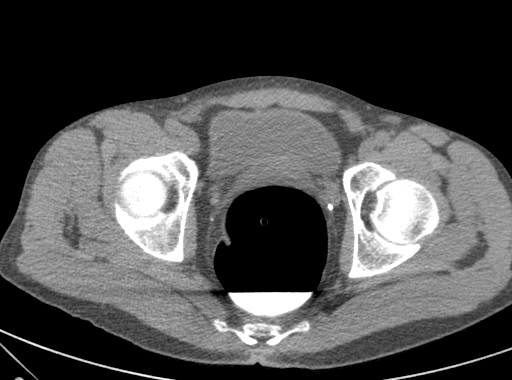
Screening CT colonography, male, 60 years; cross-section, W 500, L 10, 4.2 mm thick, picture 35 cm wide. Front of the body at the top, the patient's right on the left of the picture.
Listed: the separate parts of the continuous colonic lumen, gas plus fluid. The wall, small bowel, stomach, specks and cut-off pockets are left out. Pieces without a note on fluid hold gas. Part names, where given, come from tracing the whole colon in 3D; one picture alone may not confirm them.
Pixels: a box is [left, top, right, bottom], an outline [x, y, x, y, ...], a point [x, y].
Position: supine, as the fluid layers on the posterior side.
Height: about 14 cm below the iliac crests. Colon lumen: one piece.
1. Rectum, near the midline: [215, 188, 325, 316]; 6.3 cm wide; about 15% fluid, tagged (720 HU), up to 20 mm deep, fluid at [229, 288, 310, 316].
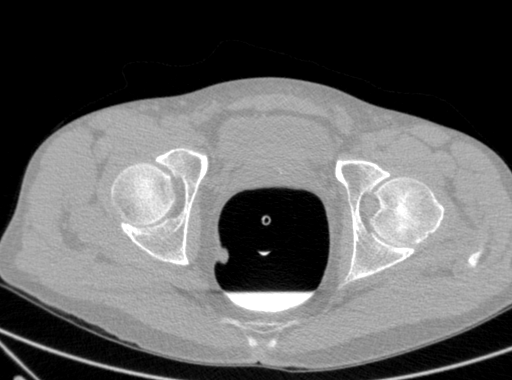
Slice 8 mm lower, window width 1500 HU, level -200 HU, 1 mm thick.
The open lumen of the colon shows in one place.
1. Rectum, near the midline: [215, 189, 328, 313]; 6.8 cm wide; fluid fills about 15%, contrast-tagged, about 710 HU, up to 17 mm deep, fluid at [223, 289, 309, 313].
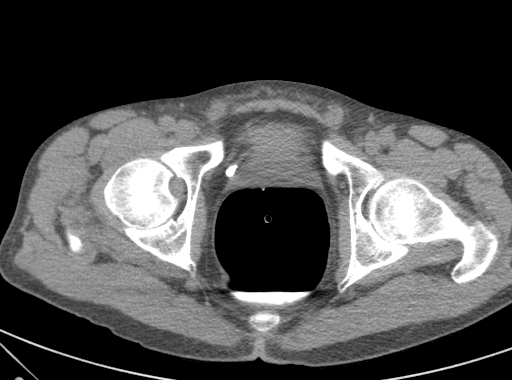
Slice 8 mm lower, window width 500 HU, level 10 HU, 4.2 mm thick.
One piece of colon lumen.
1. Rectum, near the midline: [216, 190, 327, 302]; 7.0 cm wide; 5% of it is fluid, contrast-tagged, about 550 HU, up to 10 mm deep, fluid at [240, 289, 297, 302].